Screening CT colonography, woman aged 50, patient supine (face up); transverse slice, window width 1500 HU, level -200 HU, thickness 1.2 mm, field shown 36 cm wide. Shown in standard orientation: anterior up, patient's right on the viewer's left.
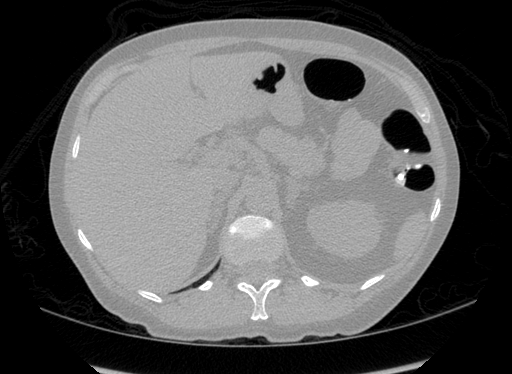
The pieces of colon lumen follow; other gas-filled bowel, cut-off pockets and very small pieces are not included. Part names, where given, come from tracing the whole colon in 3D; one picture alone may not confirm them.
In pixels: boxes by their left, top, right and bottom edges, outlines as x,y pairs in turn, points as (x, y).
Level: about 13 cm above the top of the iliac crests. The open lumen of the colon shows in 3 places.
| Part | Side | Place | Width | Content |
| --- | --- | --- | --- | --- |
| transverse colon | on the patient's left | (l=304, t=59, r=364, b=99) | 2.8 cm | no fluid |
| descending colon | on the patient's left | (l=383, t=110, r=429, b=151) | 2.4 cm | no fluid |
| descending colon near the splenic flexure | on the patient's left | (l=406, t=165, r=433, b=189) | 1.4 cm | gas-filled; some tagged residue lies along the wall |